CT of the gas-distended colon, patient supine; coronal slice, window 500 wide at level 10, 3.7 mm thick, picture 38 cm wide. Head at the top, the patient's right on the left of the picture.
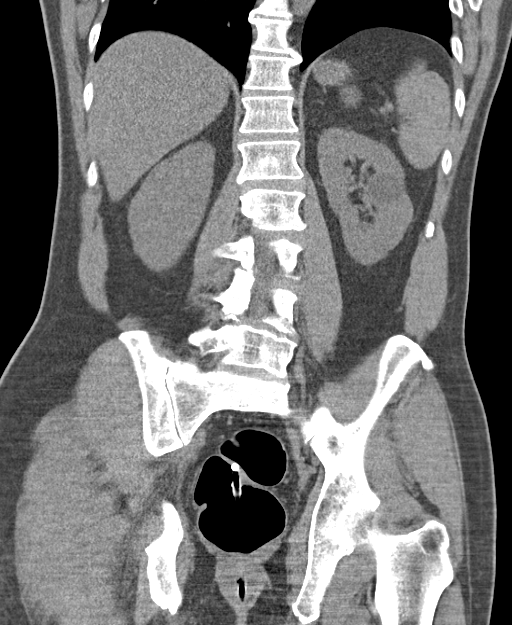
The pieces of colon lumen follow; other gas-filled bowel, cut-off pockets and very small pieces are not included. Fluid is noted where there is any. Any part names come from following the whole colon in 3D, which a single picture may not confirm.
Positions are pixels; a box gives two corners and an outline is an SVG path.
2 separate pieces of colon lumen.
Rectum near the sigmoid colon, near the midline, at outline M214 457L230 467V494L237 514L241 511L244 487L267 492L283 512L281 530L254 549H224L201 529L200 518L208 509V502L198 503L195 494L205 464Z: 3.2 cm wide, gas-filled; some tagged residue lies along the wall. Upper rectum or lowest sigmoid colon, near the midline, at outline M247 431L271 436L279 444L284 454V470L278 481L270 484L256 481L240 462L222 452V447L226 443L234 449H240L242 442L238 436Z: 3.1 cm wide.